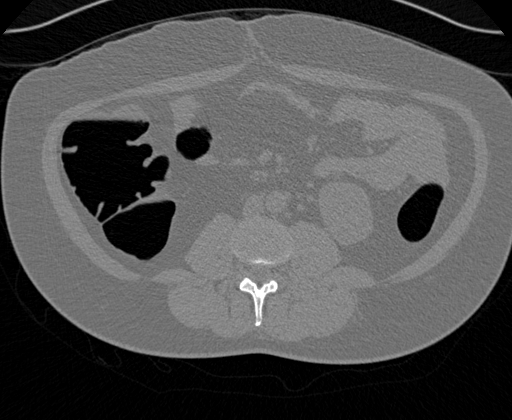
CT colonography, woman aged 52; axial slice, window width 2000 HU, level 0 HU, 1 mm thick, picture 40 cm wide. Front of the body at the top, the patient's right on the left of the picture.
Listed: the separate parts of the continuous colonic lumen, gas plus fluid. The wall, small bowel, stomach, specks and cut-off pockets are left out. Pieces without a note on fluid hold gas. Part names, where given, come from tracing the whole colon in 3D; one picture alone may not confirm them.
Boxes give (left top right bottom), outlines (x y x y ...) and points (x y), in pixels.
The fluid lies against the front wall of the bowel, so the patient is prone (face down).
Height: about 4 cm above the top of the iliac crests. 4 separate pieces of colon lumen.
1. Cecum near the ascending colon, on the patient's right: outline (132 104 144 110 148 125 136 138 126 139 125 144 150 146 150 155 141 164 144 168 161 156 167 158 167 167 162 179 149 183 153 191 143 196 136 191 134 201 124 207 119 203 113 213 100 221 105 202 97 204 94 215 76 193 62 154 75 153 78 146 63 146 63 136 68 126 81 121 76 118); 5.0 cm wide; 10% of it is fluid, untagged (10 HU), up to 16 mm deep, fluid at (76 104 146 123).
2. Ascending colon, on the patient's right: (103 201 174 258); 3.9 cm wide.
3. Transverse colon, on the patient's right: (176 128 210 158); 2.2 cm wide.
4. Descending colon, on the patient's left: (398 184 442 240); 2.7 cm wide.